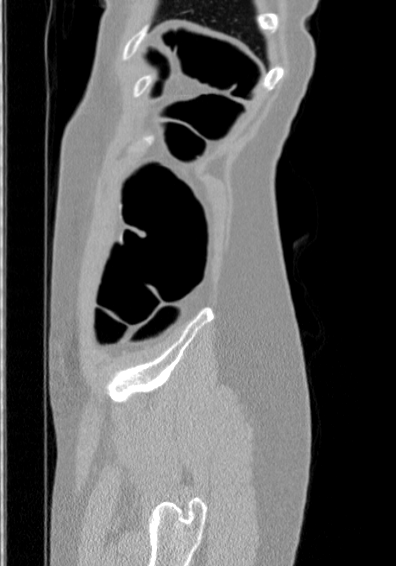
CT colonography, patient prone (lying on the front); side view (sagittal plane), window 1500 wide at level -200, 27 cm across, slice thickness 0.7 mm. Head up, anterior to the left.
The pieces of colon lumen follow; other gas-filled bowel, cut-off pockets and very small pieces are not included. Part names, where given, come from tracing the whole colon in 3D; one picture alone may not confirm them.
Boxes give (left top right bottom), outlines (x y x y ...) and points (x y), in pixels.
The plane lies 12 cm left of the midline. The open lumen of the colon shows in 7 places.
1. Transverse colon: outline (96 309 101 310 116 322 126 326 122 335 116 341 99 341 95 328); 1.6 cm wide; filled with gas.
2. Transverse colon: (97 164 206 323); 4.5 cm wide; gas only.
3. Sigmoid-descending junction: outline (167 306 173 307 177 313 172 322 153 335 148 335 146 337 141 338 133 338 141 327 147 324 163 307); 1.1 cm wide; gas-filled, no fluid.
4. Splenic flexure: (147 51 168 79); 0.8 cm wide; filled with gas.
5. Descending colon running into the splenic flexure: outline (179 30 227 43 249 58 256 65 258 76 247 97 232 94 237 87 236 82 227 88 219 88 184 73 178 46 175 44 172 49 163 38 164 34); 3.0 cm wide; gas only.
6. Descending colon: outline (209 94 226 97 241 104 243 109 221 137 207 138 189 122 165 114 166 109 172 104 194 100 201 95); 2.8 cm wide; filled with gas.
7. Descending colon: (165 122 204 160); 2.0 cm wide; no fluid.